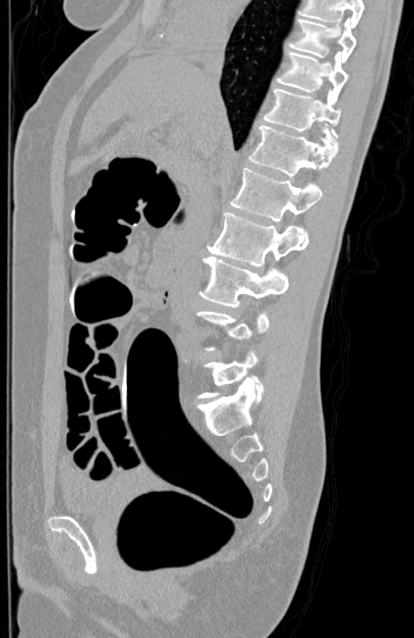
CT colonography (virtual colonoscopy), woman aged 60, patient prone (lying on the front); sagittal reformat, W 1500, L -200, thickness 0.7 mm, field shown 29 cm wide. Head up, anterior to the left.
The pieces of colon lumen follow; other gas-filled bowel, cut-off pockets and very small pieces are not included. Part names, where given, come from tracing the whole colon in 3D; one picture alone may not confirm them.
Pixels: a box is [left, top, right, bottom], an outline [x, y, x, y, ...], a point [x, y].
The plane lies 2 cm right of the midline. The open lumen of the colon shows in 4 places.
Transverse colon running into the right colic (hepatic) flexure at outline [116, 158, 152, 162, 154, 172, 158, 175, 163, 171, 174, 186, 179, 198, 177, 207, 157, 227, 144, 214, 148, 202, 139, 198, 134, 208, 139, 213, 137, 222, 116, 219, 119, 225, 130, 229, 124, 236, 123, 248, 117, 252, 107, 250, 90, 261, 78, 260, 71, 256, 70, 246, 86, 244, 75, 239, 76, 233, 85, 232, 76, 224, 76, 205, 87, 194, 98, 171, 107, 170]: 3.4 cm wide, a little fluid, tagged (440 HU), up to 4 mm deep, fluid at [70, 245, 74, 256]. Transverse colon at [70, 277, 131, 323]: 2.9 cm wide, 5% of it is fluid, tagged (500 HU), up to 6 mm deep, fluid at [70, 283, 77, 303]. Rectum at [118, 492, 233, 570]: 5.3 cm wide, no fluid. Sigmoid colon near the rectum at outline [150, 328, 162, 331, 175, 351, 178, 402, 187, 422, 248, 489, 252, 504, 246, 516, 233, 516, 200, 495, 170, 483, 149, 466, 139, 449, 128, 421, 127, 361, 135, 339]: 4.0 cm wide, gas, with bright residue at its wall.